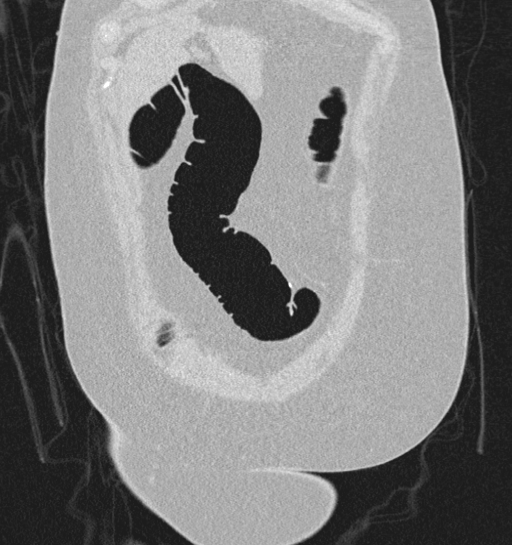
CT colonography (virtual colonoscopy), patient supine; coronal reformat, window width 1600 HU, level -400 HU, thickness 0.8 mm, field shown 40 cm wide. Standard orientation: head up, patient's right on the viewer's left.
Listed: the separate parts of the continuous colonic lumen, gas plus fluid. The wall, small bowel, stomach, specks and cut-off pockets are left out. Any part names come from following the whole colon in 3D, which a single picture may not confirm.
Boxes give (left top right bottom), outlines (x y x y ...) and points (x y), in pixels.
Colon lumen: 3 pieces.
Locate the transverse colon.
Transverse colon running into the right colic (hepatic) flexure, across the midline, outline (187 64 237 89 259 120 258 156 248 183 232 211 218 217 228 222 222 233 233 228 234 235 245 233 267 250 290 290 285 304 290 317 299 290 316 295 312 321 288 337 265 340 241 328 219 301 222 296 174 244 168 200 179 183 175 174 182 163 192 165 185 158 190 144 206 141 194 135 199 115 179 72), 5.0 cm wide, no fluid; on the patient's left, outline (333 89 338 89 340 93 340 100 344 104 344 113 340 118 341 127 337 136 337 148 333 151 333 158 329 161 319 161 315 159 319 151 310 147 309 137 312 134 316 119 329 118 321 110 320 103 325 98 333 95), 2.1 cm wide, filled with gas.
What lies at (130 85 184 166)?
Right colic (hepatic) flexure running into the ascending colon, 3.4 cm wide, no fluid.